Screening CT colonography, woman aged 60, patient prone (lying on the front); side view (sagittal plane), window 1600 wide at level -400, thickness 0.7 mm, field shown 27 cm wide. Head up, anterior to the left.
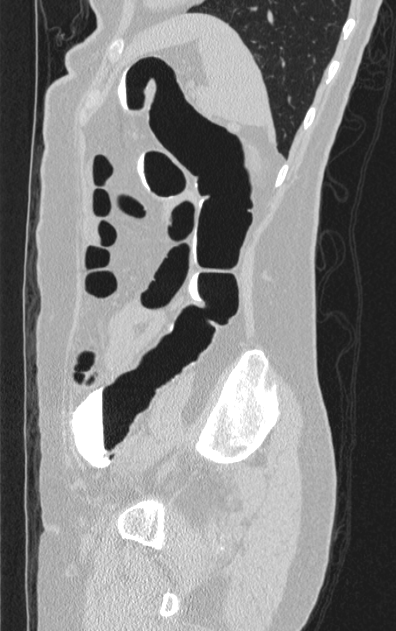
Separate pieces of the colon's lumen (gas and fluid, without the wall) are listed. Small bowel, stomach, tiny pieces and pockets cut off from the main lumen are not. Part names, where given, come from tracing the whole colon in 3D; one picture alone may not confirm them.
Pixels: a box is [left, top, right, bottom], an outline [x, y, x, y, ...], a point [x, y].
The plane lies 7 cm left of the midline. 4 separate pieces of colon lumen.
Descending colon near the sigmoid colon at outline [196, 273, 233, 275, 237, 287, 235, 313, 225, 323, 205, 321, 214, 328, 209, 343, 195, 359, 155, 388, 121, 440, 109, 449, 79, 450, 72, 422, 77, 408, 90, 394, 135, 370, 143, 357, 171, 333, 171, 325, 184, 309, 207, 306, 205, 300, 192, 298, 189, 291]: 3.6 cm wide, about 20% fluid, tagged (1270 HU), up to 24 mm deep, fluid at [189, 273, 203, 300] and [72, 388, 106, 450]. Sigmoid colon at [82, 454, 111, 461]: 0.5 cm wide, filled with fluid, contrast-tagged, about 1040 HU. Descending colon running into the left colic (splenic) flexure at outline [148, 57, 158, 58, 169, 66, 186, 102, 203, 118, 235, 135, 240, 143, 250, 188, 251, 207, 246, 211, 251, 213, 251, 221, 231, 267, 202, 266, 194, 258, 193, 238, 198, 235, 203, 203, 210, 195, 200, 193, 199, 176, 162, 144, 150, 126, 156, 80, 147, 80, 138, 109, 126, 109, 121, 103, 119, 86, 123, 72]: 3.6 cm wide, a little fluid, tagged bright, near 1000 HU, fluid at [119, 66, 131, 109] and [193, 236, 197, 260]. Transverse colon at [138, 152, 184, 196]: 2.4 cm wide, fluid fills about 15%, tagged bright, near 970 HU, fluid at [138, 153, 150, 189].